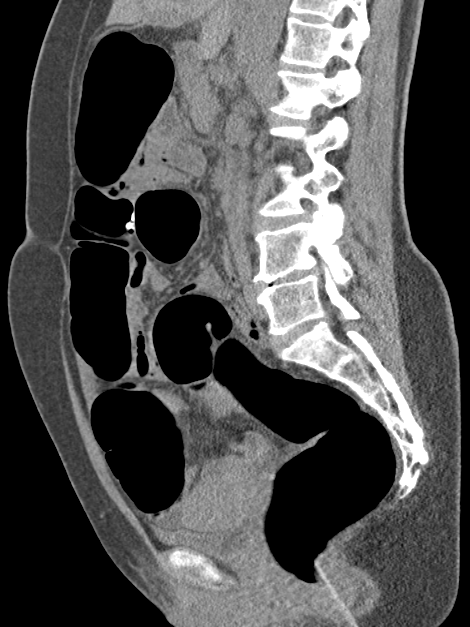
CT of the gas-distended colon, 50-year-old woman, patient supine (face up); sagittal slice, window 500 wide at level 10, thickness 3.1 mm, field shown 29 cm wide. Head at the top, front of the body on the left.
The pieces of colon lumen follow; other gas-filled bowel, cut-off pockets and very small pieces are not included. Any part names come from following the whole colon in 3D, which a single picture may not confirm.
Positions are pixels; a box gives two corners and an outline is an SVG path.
The plane lies in the midline. 7 separate pieces of colon lumen.
Colon at x1=71 y1=242 x2=129 y2=378: 3.4 cm wide, gas-filled, no fluid. Colon at x1=76 y1=34 x2=172 y2=183: 4.9 cm wide, no fluid. Colon at x1=76 y1=186 x2=131 y2=234: 2.0 cm wide, gas-filled, no fluid. Colon at x1=92 y1=391 x2=182 y2=510: 4.2 cm wide, no fluid. Colon at x1=136 y1=190 x2=198 y2=261: 3.6 cm wide, gas only. Colon at x1=154 y1=297 x2=230 y2=382: 3.1 cm wide, no fluid. Colon at outline M229 342L241 347L263 369L346 396L353 401L354 412L372 418L387 437L393 463L388 488L370 509L331 533L317 552L308 555L313 557L308 568L310 580L288 569L277 556L269 537V516L279 474L297 456L315 448L335 425H328L302 441L291 440L271 427L216 373L219 351Z: 5.0 cm wide, gas-filled, no fluid.